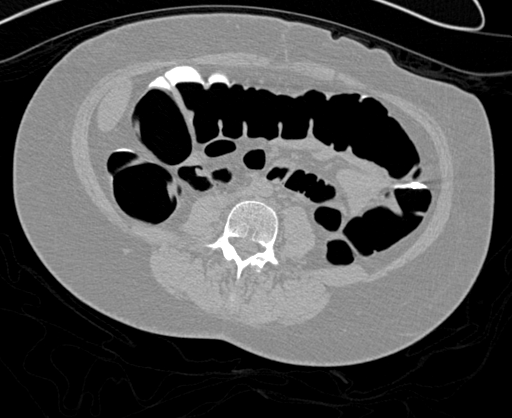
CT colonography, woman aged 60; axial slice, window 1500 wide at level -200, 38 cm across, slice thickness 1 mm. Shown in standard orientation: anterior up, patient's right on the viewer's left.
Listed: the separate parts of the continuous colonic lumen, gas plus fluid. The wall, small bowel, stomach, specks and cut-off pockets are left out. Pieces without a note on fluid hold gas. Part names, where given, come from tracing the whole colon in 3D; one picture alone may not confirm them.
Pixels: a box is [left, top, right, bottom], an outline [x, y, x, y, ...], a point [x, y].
The fluid lies against the front wall of the bowel, so the patient is prone (lying on the front).
The slice lies about 3 cm above the iliac crests. The open lumen of the colon shows in 4 places.
1. Ascending colon, on the patient's right: outline [117, 152, 135, 156, 117, 167, 114, 171, 116, 173, 128, 167, 150, 163, 170, 175, 170, 180, 165, 181, 165, 188, 169, 200, 172, 202, 175, 198, 175, 205, 166, 218, 153, 223, 132, 216, 121, 208, 114, 194, 114, 174, 108, 170, 108, 160]; 3.8 cm wide; gas-filled; some tagged residue lies along the wall.
2. Transverse colon, on the patient's right: outline [169, 70, 171, 87, 163, 92, 178, 108, 191, 147, 189, 154, 174, 164, 161, 160, 146, 146, 141, 139, 140, 121, 133, 117, 137, 104, 149, 91, 150, 84]; 3.4 cm wide; about 10% fluid, tagged bright, near 710 HU, up to 16 mm deep, fluid at [149, 70, 171, 91].
3. Transverse colon, across the midline: outline [181, 65, 193, 68, 203, 80, 221, 74, 232, 83, 231, 88, 239, 85, 244, 91, 253, 88, 295, 99, 314, 90, 323, 94, 326, 101, 336, 95, 358, 94, 359, 103, 372, 98, 406, 134, 418, 162, 402, 176, 394, 177, 384, 166, 356, 155, 349, 144, 336, 150, 333, 142, 326, 144, 317, 138, 312, 117, 304, 137, 282, 137, 283, 123, 279, 120, 277, 135, 270, 139, 249, 136, 245, 120, 241, 122, 239, 136, 224, 135, 223, 121, 218, 118, 217, 134, 199, 142, 193, 123, 195, 112, 186, 106, 175, 83, 175, 67]; 3.6 cm wide; about 5% fluid, tagged bright, near 750 HU, fluid at [175, 65, 232, 89].
4. Descending colon, on the patient's left: outline [414, 182, 424, 185, 430, 194, 426, 210, 412, 212, 421, 217, 418, 224, 385, 248, 373, 249, 369, 254, 360, 252, 343, 231, 347, 224, 378, 207, 401, 217, 403, 211, 395, 195, 395, 186]; 3.0 cm wide; about 5% fluid, contrast-tagged, about 1400 HU, up to 6 mm deep, fluid at [400, 182, 425, 189].